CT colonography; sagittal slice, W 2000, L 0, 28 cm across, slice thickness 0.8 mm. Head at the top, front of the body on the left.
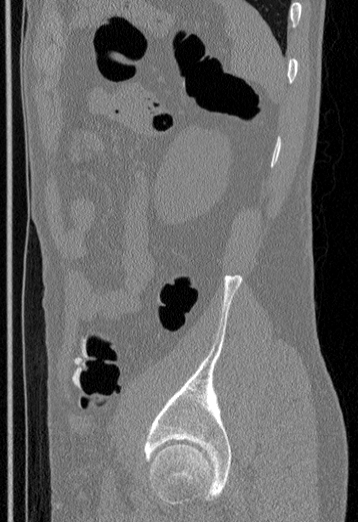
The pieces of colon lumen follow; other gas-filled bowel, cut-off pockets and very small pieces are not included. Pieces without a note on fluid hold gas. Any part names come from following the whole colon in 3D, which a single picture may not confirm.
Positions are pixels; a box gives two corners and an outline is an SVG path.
Position: prone (face down), as the fluid layers on the anterior side.
The plane lies 9 cm left of the midline. 4 separate pieces of colon lumen.
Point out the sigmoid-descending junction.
Outline M181 277L187 278L189 281L188 286L194 289L197 295L188 311L183 313V323L176 330H170L163 326L160 319V307L166 306L160 295L167 284L173 286L175 280Z, 2.2 cm wide.
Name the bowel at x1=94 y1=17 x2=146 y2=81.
Transverse colon, 2.4 cm wide.
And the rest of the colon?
Sigmoid colon, x1=73 y1=337 x2=119 y2=394, 2.2 cm wide, fluid fills about 15%, contrast-tagged, about 620 HU, up to 9 mm deep, fluid at x1=82 y1=337 x2=88 y2=357 and x1=73 y1=368 x2=84 y2=392.
Descending colon running into the splenic flexure, outline M180 32L184 34L182 41L192 34L202 43L204 53L199 61L207 56L208 60L215 58L224 74L241 79L251 88L257 95L258 112L245 119L226 112L210 111L201 106L195 96L188 94L186 78L181 74L173 42Z, 3.1 cm wide.